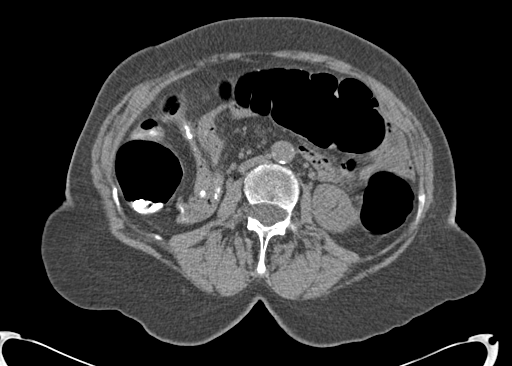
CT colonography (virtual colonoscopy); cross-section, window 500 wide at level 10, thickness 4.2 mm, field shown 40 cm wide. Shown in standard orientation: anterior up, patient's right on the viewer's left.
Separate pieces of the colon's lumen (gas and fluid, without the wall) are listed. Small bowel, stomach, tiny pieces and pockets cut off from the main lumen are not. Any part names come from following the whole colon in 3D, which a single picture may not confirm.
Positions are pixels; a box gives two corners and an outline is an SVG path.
Position: supine (face up), as the fluid layers on the posterior side.
The slice lies about 4 cm above the top of the iliac crests. Colon lumen: 3 pieces.
Colon, on the patient's right, at x1=116 y1=141 x2=181 y2=211: 4.6 cm wide, fluid fills about 10%, tagged bright, near 670 HU, up to 11 mm deep, fluid at x1=129 y1=198 x2=163 y2=211. Colon, on the patient's left, at outline M275 70L304 72L309 81L313 75L332 76L336 85L331 94L336 100L340 98L343 81L353 79L362 84L371 94L368 99L377 104L370 109L382 120L379 143L358 152L343 150L334 138L326 146L318 145L273 117L276 103L272 93L267 112L252 108L254 79L247 104L239 101L237 87L241 81Z: 4.2 cm wide, filled with gas. Colon, on the patient's left, at x1=362 y1=173 x2=411 y2=232: 3.2 cm wide, no fluid.